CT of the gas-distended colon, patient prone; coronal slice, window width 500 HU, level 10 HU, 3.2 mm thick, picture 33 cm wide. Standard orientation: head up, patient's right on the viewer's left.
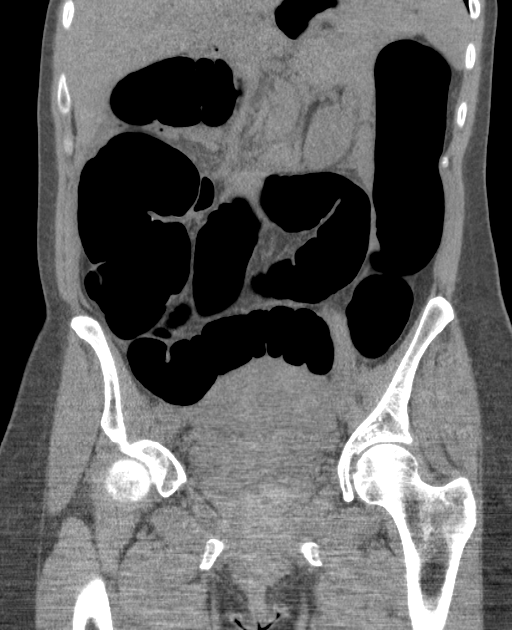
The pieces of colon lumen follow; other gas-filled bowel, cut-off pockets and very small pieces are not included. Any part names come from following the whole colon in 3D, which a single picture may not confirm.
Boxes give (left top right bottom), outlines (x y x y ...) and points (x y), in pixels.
7 separate pieces of colon lumen.
Cecum near the ascending colon, on the patient's right, at (79 134 197 336): 4.9 cm wide, gas-filled, no fluid. Transverse colon running into the hepatic flexure, on the patient's right, at (113 59 234 125): 3.7 cm wide, filled with gas. Sigmoid colon, across the midline, at outline (277 308 293 314 307 310 323 322 331 350 327 369 313 370 306 360 291 363 283 351 270 354 268 341 264 340 261 354 251 354 243 363 217 371 197 399 182 404 151 389 132 368 129 354 137 341 161 342 162 361 169 365 173 347 202 336 212 322 257 311 269 314): 3.1 cm wide, gas only. Sigmoid colon, on the patient's right, at (195 204 254 310): 3.4 cm wide, gas only. Sigmoid colon, on the patient's left, at (263 174 368 300): 3.4 cm wide, filled with gas. Junction of the sigmoid and descending colon, on the patient's left, at (347 278 411 355): 3.6 cm wide, no fluid. Left colic (splenic) flexure running into the transverse colon, on the patient's left, at (374 41 448 272): 4.5 cm wide, gas only.